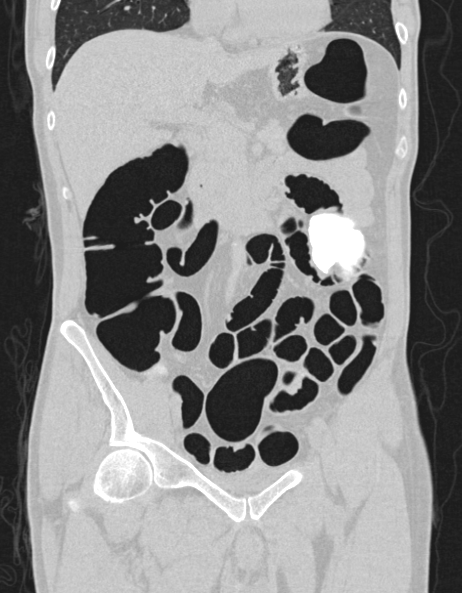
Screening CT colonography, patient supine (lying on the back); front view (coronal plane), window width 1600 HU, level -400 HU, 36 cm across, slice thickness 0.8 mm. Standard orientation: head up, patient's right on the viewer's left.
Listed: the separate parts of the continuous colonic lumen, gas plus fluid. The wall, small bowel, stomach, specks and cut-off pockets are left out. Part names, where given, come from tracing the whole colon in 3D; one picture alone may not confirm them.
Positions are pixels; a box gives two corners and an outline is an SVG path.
8 separate pieces of colon lumen.
1. Stretch from the ascending colon to the cecum, on the patient's right: outline M167 144L184 151L183 180L175 191L166 189L159 202L150 198L148 214L139 212L133 222L147 223L153 236L143 244H155L161 253V270L145 280L161 284L144 296L169 299L174 322L169 331L158 332L153 348L158 360L138 371L122 364L97 334L101 322L133 311L138 302L102 316L86 307L85 252L116 246H85L98 237L83 236L84 222L111 173Z; 4.4 cm wide; no fluid.
2. Sigmoid colon near the rectum, near the midline: x1=206 y1=358 x2=276 y2=440; 4.3 cm wide; filled with gas.
3. Sigmoid colon, on the patient's left: x1=259 y1=432 x2=297 y2=465; 2.4 cm wide; filled with gas.
4. Sigmoid colon, on the patient's left: outline M305 378L314 382L317 386L315 395L305 405L299 409H285L282 411L276 409L273 410L270 407L274 403L276 396L281 391L291 396L297 393L298 390L302 388L303 380Z; 1.4 cm wide; no fluid.
5. Transverse colon, on the patient's left: x1=288 y1=115 x2=368 y2=159; 2.9 cm wide; gas-filled, no fluid.
6. Splenic flexure, on the patient's left: x1=305 y1=39 x2=366 y2=102; 3.8 cm wide; filled with gas.
7. Transverse colon, on the patient's left: x1=309 y1=213 x2=365 y2=281; 3.7 cm wide; fluid-filled, almost no gas, contrast-tagged, about 830 HU.
8. Sigmoid colon near the descending colon, on the patient's left: outline M366 336L372 337L370 341L375 347L370 363L359 379L353 384L351 389L346 393L342 392L338 386L339 379L344 369L361 351L364 344V337Z; 1.4 cm wide; gas-filled, no fluid.